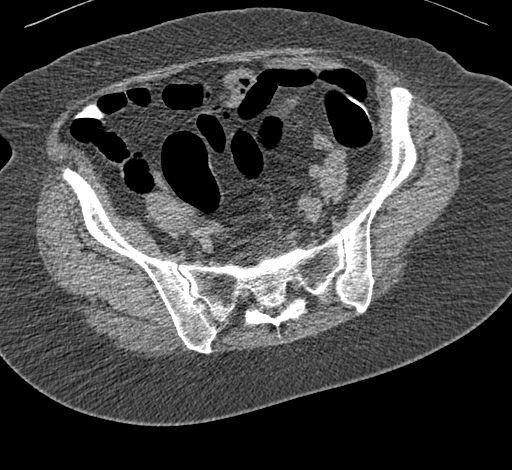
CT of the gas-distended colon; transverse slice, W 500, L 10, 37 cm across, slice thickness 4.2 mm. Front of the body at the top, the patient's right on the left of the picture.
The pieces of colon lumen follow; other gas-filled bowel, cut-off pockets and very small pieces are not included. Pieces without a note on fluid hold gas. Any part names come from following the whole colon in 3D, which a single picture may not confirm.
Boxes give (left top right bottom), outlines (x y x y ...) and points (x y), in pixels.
The fluid lies against the front wall of the bowel, so the patient is prone.
The slice lies about 5 cm below the iliac crests. The open lumen of the colon shows in 3 places.
1. Colon, on the patient's right: (73 107 99 139); 1.4 cm wide; 35% of it is fluid, tagged (870 HU), up to 10 mm deep, fluid at (77 107 99 120).
2. Colon, on the patient's right: (162 133 217 209); 3.1 cm wide.
3. Colon, on the patient's left: (328 95 370 145); 2.5 cm wide; gas-filled; some tagged residue lies along the wall.